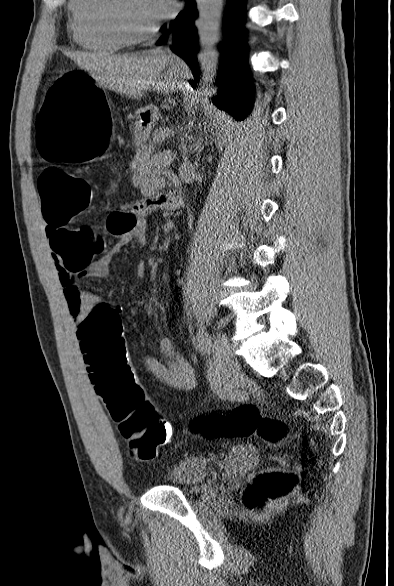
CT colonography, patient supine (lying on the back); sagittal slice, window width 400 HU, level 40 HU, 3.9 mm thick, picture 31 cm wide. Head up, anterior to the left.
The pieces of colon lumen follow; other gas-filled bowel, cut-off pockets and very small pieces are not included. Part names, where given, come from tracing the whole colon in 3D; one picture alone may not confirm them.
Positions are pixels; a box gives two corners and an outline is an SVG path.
The plane lies 3 cm left of the midline. The open lumen of the colon shows in 8 places.
| Part | Place | Width | Content |
| --- | --- | --- | --- |
| colonic loop | x1=38 y1=170 x2=88 y2=224 | 2.9 cm | filled with gas |
| colonic loop | x1=41 y1=73 x2=110 y2=161 | 4.6 cm | filled with gas |
| colonic loop | x1=50 y1=229 x2=91 y2=269 | 2.4 cm | gas only |
| colonic loop | outline M98 309H110L116 313L121 327L116 335L123 340L125 365L132 374L133 385L143 395L142 400L118 420L114 419L109 403L96 390L97 384L90 377L95 371L88 370L92 365L84 358L89 353L82 350L83 338L77 334L80 326Z | 2.8 cm | filled with gas |
| colonic loop | outline M146 403L150 405L157 423L160 426L163 423H168L171 429L169 441L164 444L161 442L157 443L154 447V455L142 458L139 455V441L152 425L153 421L141 427H136L127 436L121 431L119 426L132 417Z | 1.4 cm | about 10% fluid, tagged bright, near 780 HU, up to 8 mm deep, fluid at x1=162 y1=423 x2=171 y2=444 |
| colonic loop | outline M245 407L253 408L258 416V421L251 432L245 434H232L226 431L215 432L214 434L205 433L202 427L205 421L210 419L219 421L228 420L233 417L236 412L237 414L239 410Z | 1.7 cm | filled with gas |
| rectum | outline M274 474L282 475L289 479V488L271 495L265 494L256 503L251 504L247 502L245 495L250 487H254L256 485V479L264 476L270 477Z | 1.4 cm | no fluid |
| colonic loop | x1=259 y1=420 x2=281 y2=437 | 1.2 cm | gas only |